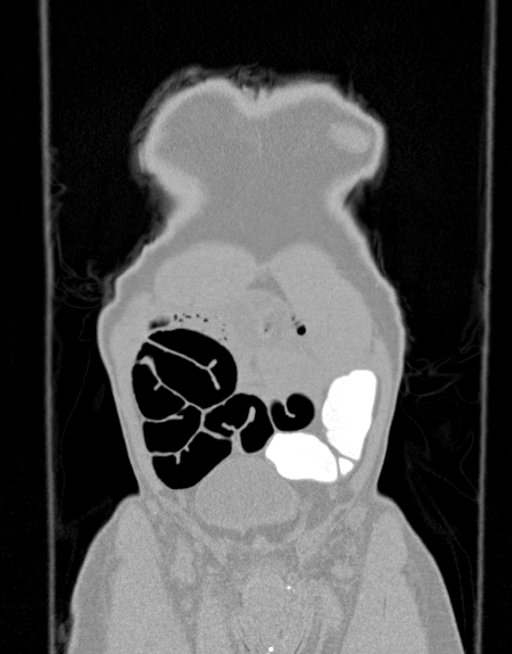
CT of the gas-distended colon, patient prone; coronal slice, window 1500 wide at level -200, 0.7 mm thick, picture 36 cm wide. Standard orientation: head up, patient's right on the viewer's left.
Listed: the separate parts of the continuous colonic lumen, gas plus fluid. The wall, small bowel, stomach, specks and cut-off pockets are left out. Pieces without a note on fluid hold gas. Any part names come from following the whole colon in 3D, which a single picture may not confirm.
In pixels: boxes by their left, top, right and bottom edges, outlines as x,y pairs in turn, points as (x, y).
One piece of colon lumen.
1. Loop of colon, on the patient's left: outline (360,370,375,375,376,394,370,428,350,471,330,481,294,478,295,474,306,477,308,472,295,470,287,460,280,470,267,459,265,449,275,434,319,439,330,455,340,457,336,450,340,452,342,448,325,438,326,405,334,380); 3.2 cm wide; fluid-filled, almost no gas, tagged (610 HU).